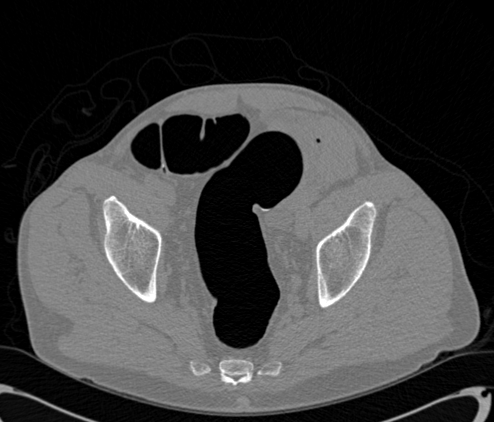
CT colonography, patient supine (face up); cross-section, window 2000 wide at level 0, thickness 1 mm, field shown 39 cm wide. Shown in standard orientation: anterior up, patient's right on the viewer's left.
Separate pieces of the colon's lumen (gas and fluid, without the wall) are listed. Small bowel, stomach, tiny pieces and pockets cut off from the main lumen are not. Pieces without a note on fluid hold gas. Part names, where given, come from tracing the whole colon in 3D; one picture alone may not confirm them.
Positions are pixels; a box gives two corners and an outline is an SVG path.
Level: about 12 cm below the top of the iliac crests. Colon lumen: 3 pieces.
| Part | Side | Place | Width |
| --- | --- | --- | --- |
| colon | on the patient's right | x1=131 y1=124 x2=160 y2=168 | 2.1 cm |
| colon | on the patient's right | x1=162 y1=114 x2=249 y2=173 | 3.1 cm |
| colon | near the midline | outline M266 132H280L291 138L300 152L302 168L294 188L274 205H251L279 295L262 336L247 346L234 347L216 334L213 316L218 299L208 289L201 271L195 240L197 209L212 176L228 167L255 137Z | 5.2 cm |